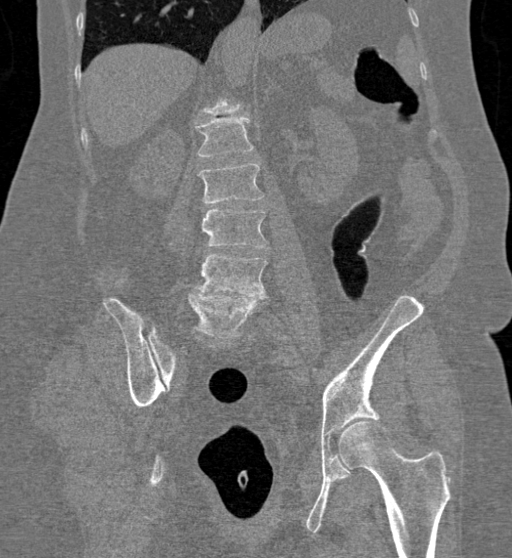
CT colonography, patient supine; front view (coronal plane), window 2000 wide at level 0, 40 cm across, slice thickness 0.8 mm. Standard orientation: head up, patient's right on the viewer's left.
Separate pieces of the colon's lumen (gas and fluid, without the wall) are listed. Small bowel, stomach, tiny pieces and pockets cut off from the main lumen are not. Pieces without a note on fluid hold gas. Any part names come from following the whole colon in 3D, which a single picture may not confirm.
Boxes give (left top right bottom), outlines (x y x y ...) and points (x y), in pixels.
The open lumen of the colon shows in 4 places.
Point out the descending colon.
On the patient's left, outline (365 201 377 202 379 215 367 240 361 243 363 251 356 252 363 256 366 275 365 282 356 295 359 296 353 296 345 289 335 265 334 232 343 217 356 204), 2.4 cm wide, gas, with bright residue at its wall; on the patient's left, outline (372 50 380 59 388 63 415 94 417 107 414 113 403 115 400 112 403 102 400 100 382 102 369 98 358 90 355 72 358 68 360 53), 3.0 cm wide.
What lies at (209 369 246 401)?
Upper rectum or lowest sigmoid colon, 2.6 cm wide.
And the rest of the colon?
Rectum, near the midline, outline (233 427 243 428 257 437 272 473 265 499 256 512 245 517 235 515 226 507 216 483 200 467 198 460 207 444), 4.5 cm wide.